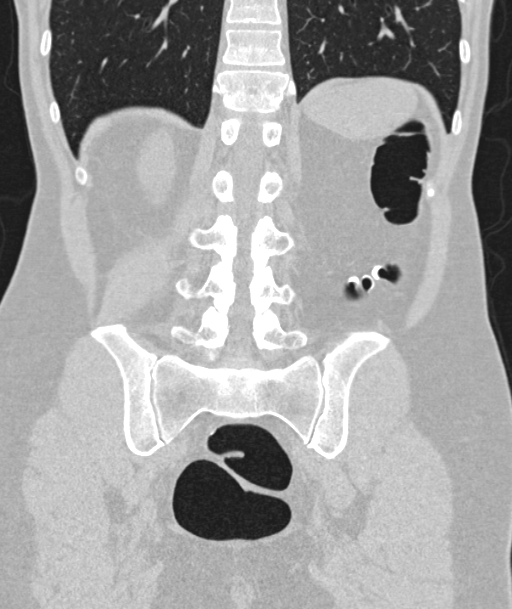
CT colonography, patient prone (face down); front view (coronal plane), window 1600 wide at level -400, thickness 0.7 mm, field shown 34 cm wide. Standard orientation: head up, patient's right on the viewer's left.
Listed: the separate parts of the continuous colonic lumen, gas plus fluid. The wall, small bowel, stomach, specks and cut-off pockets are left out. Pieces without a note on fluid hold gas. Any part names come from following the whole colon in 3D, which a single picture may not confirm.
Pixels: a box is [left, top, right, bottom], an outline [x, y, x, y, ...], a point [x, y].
5 separate pieces of colon lumen.
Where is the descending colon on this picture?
On the patient's left, [371, 134, 428, 223], 2.7 cm wide; on the patient's left, [379, 266, 397, 280], 0.7 cm wide, gas-filled; some tagged residue lies along the wall; on the patient's left, [398, 122, 422, 131], 0.6 cm wide.
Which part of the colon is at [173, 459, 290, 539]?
Rectum, 4.5 cm wide.
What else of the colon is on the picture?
Upper rectum or lowest sigmoid colon, near the midline, outline [225, 425, 253, 425, 272, 436, 291, 467, 285, 488, 273, 489, 253, 483, 230, 467, 225, 459, 243, 458, 245, 453, 242, 450, 216, 452, 209, 448, 210, 436], 2.9 cm wide.